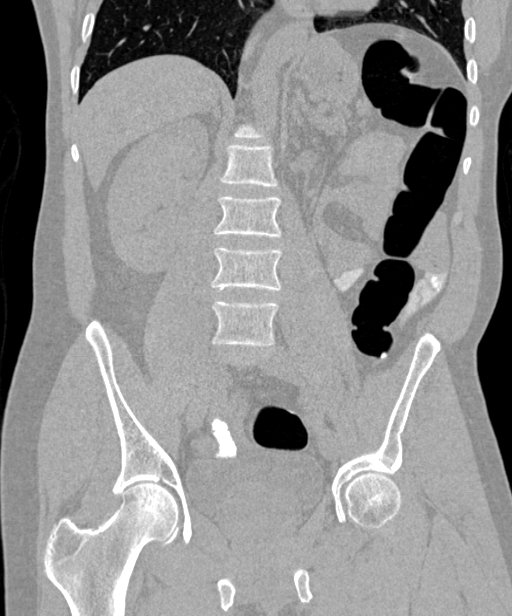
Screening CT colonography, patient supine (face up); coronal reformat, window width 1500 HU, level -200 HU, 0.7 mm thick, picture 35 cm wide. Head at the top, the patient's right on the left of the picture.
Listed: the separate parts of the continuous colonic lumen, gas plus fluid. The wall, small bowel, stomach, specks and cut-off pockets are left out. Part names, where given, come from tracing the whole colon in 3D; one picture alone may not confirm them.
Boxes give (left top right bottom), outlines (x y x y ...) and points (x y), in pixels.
Colon lumen: 4 pieces.
| Part | Side | Place | Width | Content |
| --- | --- | --- | --- | --- |
| upper rectum or lowest sigmoid colon | near the midline | (254 408 306 449) | 2.6 cm | gas-filled, no fluid |
| descending colon near the sigmoid colon | on the patient's left | outline (385 260 407 262 413 272 413 282 395 318 381 327 389 333 391 342 377 356 364 353 357 346 352 330 358 327 352 317 367 282 380 280 374 272) | 2.8 cm | gas-filled; some tagged residue lies along the wall |
| descending colon running into the left colic (splenic) flexure | on the patient's left | outline (379 41 398 43 415 61 412 70 406 65 398 70 408 78 409 84 440 90 423 124 404 124 384 116 382 109 374 106 367 95 362 79 364 57 370 46) | 2.8 cm | gas-filled, no fluid |
| descending colon | on the patient's left | outline (447 88 459 91 466 103 465 133 453 176 412 250 405 257 388 254 384 250 385 227 394 214 398 194 410 190 404 174 412 152 428 132 449 137 442 127 431 124 436 104) | 3.2 cm | no fluid |